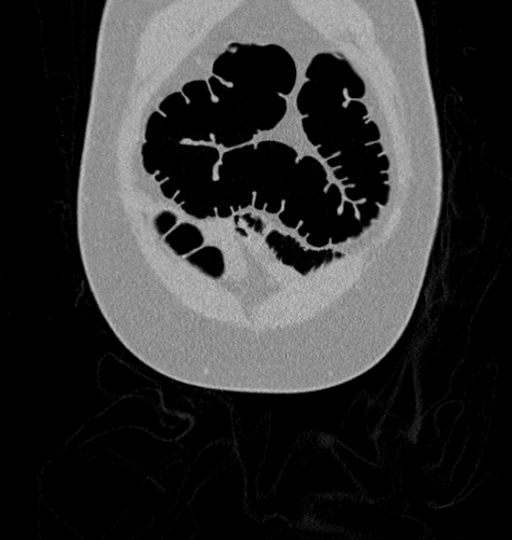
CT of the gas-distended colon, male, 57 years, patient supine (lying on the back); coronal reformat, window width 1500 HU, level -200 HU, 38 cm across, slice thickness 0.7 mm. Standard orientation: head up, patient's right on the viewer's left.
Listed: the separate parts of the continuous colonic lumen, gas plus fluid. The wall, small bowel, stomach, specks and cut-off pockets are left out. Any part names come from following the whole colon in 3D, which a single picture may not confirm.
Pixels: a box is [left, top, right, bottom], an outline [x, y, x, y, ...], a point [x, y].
Colon lumen: 4 pieces.
Loop of colon, across the midline, at outline [232, 43, 277, 45, 292, 59, 291, 90, 276, 93, 285, 101, 281, 118, 228, 147, 212, 132, 210, 140, 182, 137, 178, 143, 217, 151, 212, 181, 220, 179, 224, 153, 251, 144, 256, 150, 263, 141, 285, 144, 296, 153, 295, 164, 304, 156, 320, 164, 325, 194, 336, 186, 336, 215, 347, 202, 359, 222, 357, 205, 367, 198, 347, 196, 345, 190, 356, 184, 343, 183, 349, 178, 334, 173, 343, 166, 327, 162, 341, 151, 325, 157, 318, 151, 322, 144, 308, 138, 302, 120, 309, 114, 297, 102, 317, 55, 345, 60, 363, 93, 351, 97, 344, 86, 341, 106, 362, 103, 363, 123, 372, 122, 378, 131, 378, 138, 363, 145, 378, 143, 376, 156, 385, 155, 388, 163, 378, 171, 387, 175, 386, 201, 374, 202, 376, 216, 358, 234, 313, 245, 309, 232, 298, 231, 302, 219, 293, 228, 279, 217, 285, 198, 277, 211, 268, 211, 266, 202, 255, 207, 255, 190, 250, 204, 236, 210, 230, 205, 227, 216, 219, 216, 214, 206, 213, 216, 197, 217, 182, 207, 183, 199, 175, 201, 179, 189, 164, 194, 161, 184, 168, 176, 157, 180, 161, 171, 150, 173, 144, 166, 148, 122, 154, 112, 167, 116, 160, 105, 168, 96, 180, 93, 188, 105, 184, 85, 204, 81, 216, 103, 209, 79, 234, 85, 213, 71, 221, 55, 238, 50]: 4.0 cm wide, gas-filled, no fluid. Loop of colon, on the patient's right, at [156, 212, 174, 233]: 1.1 cm wide, gas-filled, no fluid. Loop of colon, on the patient's right, at [166, 224, 202, 253]: 1.9 cm wide, no fluid. Loop of colon, on the patient's right, at outline [206, 247, 214, 247, 221, 254, 223, 265, 219, 275, 214, 276, 204, 271, 202, 267, 196, 263, 191, 262, 188, 259, 192, 254]: 1.8 cm wide, filled with gas.